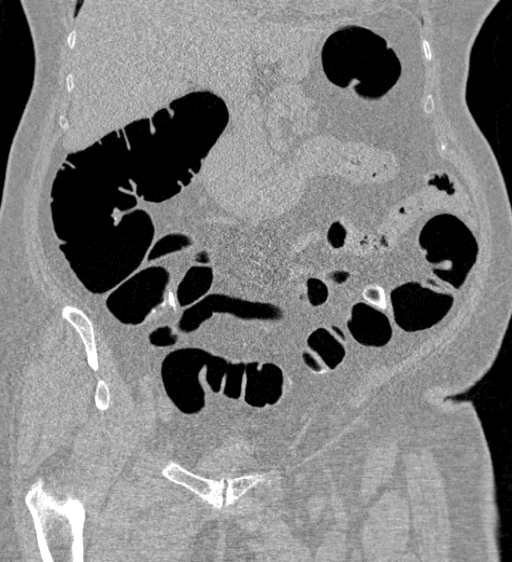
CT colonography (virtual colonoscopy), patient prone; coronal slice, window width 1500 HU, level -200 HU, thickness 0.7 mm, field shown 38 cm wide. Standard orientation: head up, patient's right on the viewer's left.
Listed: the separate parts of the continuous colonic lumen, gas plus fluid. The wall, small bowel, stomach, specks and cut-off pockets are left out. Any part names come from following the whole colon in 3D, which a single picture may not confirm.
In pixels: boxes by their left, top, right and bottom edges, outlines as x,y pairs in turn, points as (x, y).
9 separate pieces of colon lumen.
1. Colon, on the patient's right: outline (198,92,223,101,225,125,199,159,198,171,188,167,189,181,177,179,179,190,166,199,144,199,130,177,131,190,117,187,135,204,114,206,113,226,142,210,152,225,151,240,137,267,118,283,104,291,88,289,55,230,51,204,57,173,63,164,76,168,68,155,101,145,112,132,119,138,121,131,129,151,127,125,148,119,153,135,155,113,165,109,172,119,171,102); 4.6 cm wide; gas only.
2. Colon, on the patient's right: outline (149,268,162,268,167,273,160,301,151,307,140,322,122,322,109,309,107,300,110,294,127,280); 2.9 cm wide; gas-filled; some tagged residue lies along the wall.
3. Colon, on the patient's right: outline (186,348,200,349,223,359,227,365,246,367,257,362,257,371,265,364,276,366,281,371,279,396,271,404,249,404,245,399,248,379,245,368,237,397,224,393,228,375,225,371,218,391,214,391,207,380,207,365,203,364,196,375,203,393,203,405,192,412,181,410,167,393,162,364,169,354); 2.6 cm wide; no fluid.
4. Colon, on the patient's left: outline (320,328,324,329,331,335,340,344,344,352,341,359,332,368,308,342,310,335); 1.7 cm wide; filled with gas.
5. Colon, on the patient's left: (l=322, t=27, r=400, b=97); 3.7 cm wide; gas-filled, no fluid.
6. Colon, on the patient's left: (l=348, t=303, r=390, b=345); 2.5 cm wide; gas-filled, no fluid.
7. Colon, on the patient's left: (l=363, t=287, r=389, b=308); 1.4 cm wide; part gas, part fluid.
8. Colon, on the patient's left: (l=391, t=283, r=452, b=330); 3.1 cm wide; no fluid.
9. Colon, on the patient's left: outline (445,214,463,223,474,238,477,248,474,261,457,287,434,272,452,270,453,262,449,258,428,260,428,251,420,243,420,235,427,222); 3.2 cm wide; gas only.